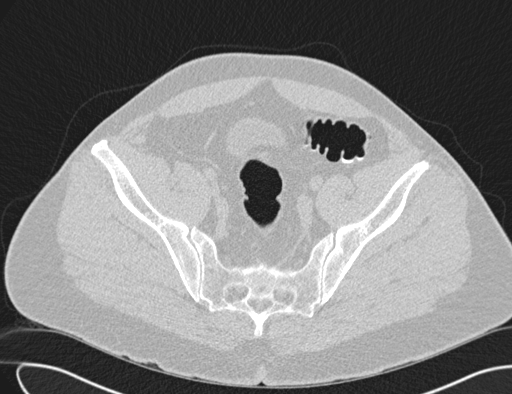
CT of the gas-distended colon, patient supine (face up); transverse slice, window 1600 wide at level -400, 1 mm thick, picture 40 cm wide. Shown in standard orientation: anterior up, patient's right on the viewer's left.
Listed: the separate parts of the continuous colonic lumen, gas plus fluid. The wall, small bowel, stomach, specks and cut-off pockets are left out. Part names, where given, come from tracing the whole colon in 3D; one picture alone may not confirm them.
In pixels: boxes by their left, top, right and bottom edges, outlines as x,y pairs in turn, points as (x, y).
Height: about 8 cm below the top of the iliac crests. 2 separate pieces of colon lumen.
Rectosigmoid region, near the midline, at (l=240, t=160, r=281, b=224): 2.7 cm wide, gas only. Sigmoid colon near the descending colon, on the patient's left, at (l=307, t=120, r=365, b=163): 2.0 cm wide, fluid fills about 5%, contrast-tagged, about 350 HU, up to 7 mm deep, fluid at (l=340, t=155, r=362, b=163).